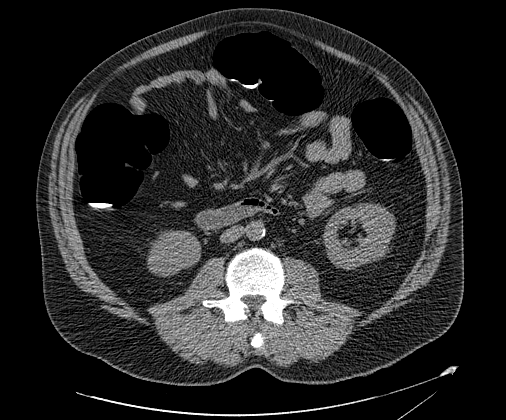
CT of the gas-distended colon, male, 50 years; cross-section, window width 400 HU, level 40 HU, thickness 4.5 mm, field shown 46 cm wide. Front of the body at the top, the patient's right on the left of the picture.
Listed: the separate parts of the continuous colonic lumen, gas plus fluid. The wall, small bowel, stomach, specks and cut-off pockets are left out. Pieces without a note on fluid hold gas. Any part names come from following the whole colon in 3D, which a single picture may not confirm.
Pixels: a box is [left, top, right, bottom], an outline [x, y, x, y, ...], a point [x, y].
Patient supine (face up): fluid settles along the posterior wall.
The slice lies about 8 cm above the top of the iliac crests. 3 separate pieces of colon lumen.
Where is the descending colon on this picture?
On the patient's left, [353, 100, 410, 157], 4.3 cm wide.
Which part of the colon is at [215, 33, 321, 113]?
Transverse colon, 4.4 cm wide, gas-filled; some tagged residue lies along the wall.
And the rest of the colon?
Ascending colon near the cecum, on the patient's right, outline [109, 104, 133, 117, 159, 117, 168, 136, 165, 145, 154, 152, 143, 139, 141, 146, 150, 158, 148, 164, 143, 167, 128, 159, 122, 162, 124, 170, 140, 175, 133, 192, 121, 202, 97, 207, 83, 194, 81, 182, 86, 174, 79, 168, 77, 140, 81, 145, 89, 140, 90, 136, 83, 133, 88, 116], 4.7 cm wide, under 5% fluid, tagged bright, near 930 HU, up to 6 mm deep, fluid at [90, 201, 111, 207].